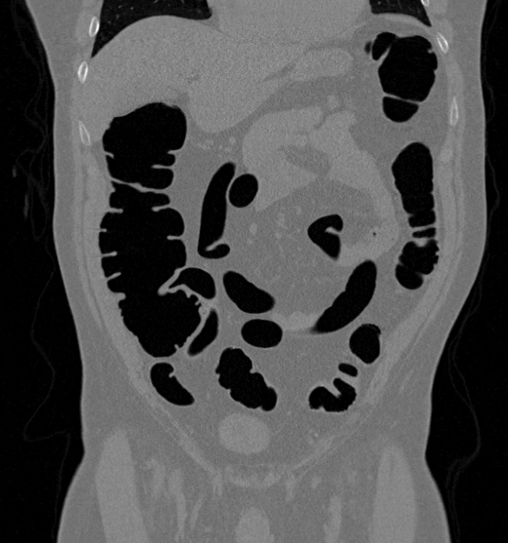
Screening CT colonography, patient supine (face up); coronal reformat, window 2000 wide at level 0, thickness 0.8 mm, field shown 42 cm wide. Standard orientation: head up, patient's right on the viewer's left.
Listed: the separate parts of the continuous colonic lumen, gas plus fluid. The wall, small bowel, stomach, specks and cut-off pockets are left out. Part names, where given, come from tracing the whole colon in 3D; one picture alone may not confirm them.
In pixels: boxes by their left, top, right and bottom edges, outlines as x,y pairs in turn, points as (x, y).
The open lumen of the colon shows in 11 places.
Stretch from the ascending colon to the cecum, on the patient's right, at outline (113,182,141,193,165,195,168,203,150,209,174,210,182,220,182,232,168,234,166,239,182,243,184,264,176,267,156,292,163,296,180,290,187,298,194,295,194,304,200,304,199,322,181,346,173,344,175,350,167,356,154,356,143,347,124,322,119,302,126,294,108,286,108,281,122,273,105,275,102,258,118,252,102,252,99,245,100,232,107,231,101,227,106,213,124,211,110,205,111,194,116,190): 4.7 cm wide, gas only. Right colic (hepatic) flexure running into the ascending colon, on the patient's right, at (l=103, t=102, r=185, b=188): 4.6 cm wide, no fluid. Sigmoid colon, near the midline, at outline (227,349,241,350,250,361,251,367,248,371,252,374,256,372,260,374,267,388,272,389,275,394,275,403,271,408,265,409,261,405,246,406,232,397,229,387,226,388,220,383,221,374,216,369,223,352): 2.6 cm wide, no fluid. Sigmoid colon, on the patient's left, at outline (336,378,353,388,355,395,351,403,342,410,327,410,322,405,311,407,312,406,309,401,310,395,318,387,323,387,337,399,342,394,334,383): 1.5 cm wide, gas-filled, no fluid. Sigmoid colon near the descending colon, on the patient's left, at (l=339, t=364, r=356, b=375): 0.6 cm wide, filled with gas. Junction of the sigmoid and descending colon, on the patient's left, at (l=350, t=325, r=379, b=362): 2.3 cm wide, no fluid. Splenic flexure running into the transverse colon, on the patient's left, at (l=372, t=32, r=436, b=100): 4.2 cm wide, no fluid. Transverse colon near the splenic flexure, on the patient's left, at (l=383, t=97, r=417, b=121): 1.8 cm wide, gas-filled, no fluid. Descending colon, on the patient's left, at (l=392, t=142, r=434, b=226): 3.1 cm wide, filled with gas. Descending colon, on the patient's left, at outline (431,240,437,248,434,252,437,256,436,262,432,264,432,268,428,273,420,272,417,274,421,279,419,286,412,289,403,286,396,276,396,268,398,265,403,264,400,256,403,253,404,247,406,244,412,242,417,248,424,248): 2.1 cm wide, gas only. Descending colon, on the patient's left, at (l=413, t=228, r=434, b=236): 0.6 cm wide, gas only.